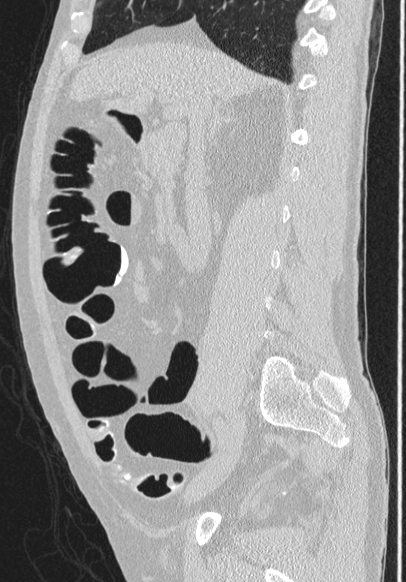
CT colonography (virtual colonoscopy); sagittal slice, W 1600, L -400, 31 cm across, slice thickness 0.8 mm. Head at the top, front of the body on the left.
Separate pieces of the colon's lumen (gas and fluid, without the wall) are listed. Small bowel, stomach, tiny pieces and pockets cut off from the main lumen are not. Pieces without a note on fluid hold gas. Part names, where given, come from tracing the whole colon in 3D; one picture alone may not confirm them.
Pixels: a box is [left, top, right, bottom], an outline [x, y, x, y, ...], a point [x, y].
Position: supine (lying on the back), as the fluid layers on the back side.
The plane lies 4 cm right of the midline. Colon lumen: 3 pieces.
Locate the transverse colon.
Outline [66, 191, 80, 192, 93, 210, 81, 213, 80, 220, 95, 223, 97, 226, 92, 231, 106, 235, 108, 242, 122, 247, 127, 259, 117, 283, 97, 284, 91, 293, 76, 302, 62, 301, 54, 295, 43, 274, 49, 259, 58, 257, 60, 264, 68, 267, 84, 251, 80, 245, 58, 251, 57, 242, 69, 233, 54, 237, 52, 231, 70, 223, 47, 222, 51, 213, 62, 209, 50, 208, 53, 198, 73, 194], 3.4 cm wide, 5% of it is fluid, contrast-tagged, about 1100 HU, fluid at [113, 249, 127, 284]; transverse colon running into the hepatic flexure, [51, 128, 93, 187], 1.8 cm wide.
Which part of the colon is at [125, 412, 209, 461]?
Sigmoid colon, 3.4 cm wide.